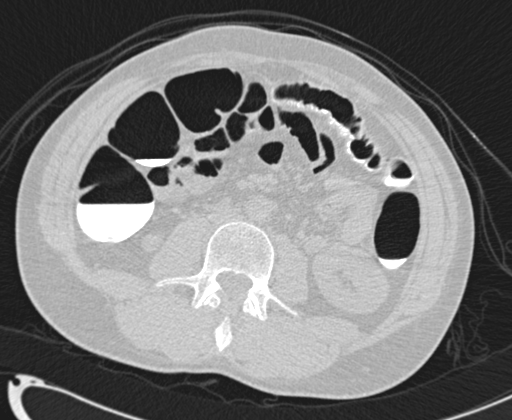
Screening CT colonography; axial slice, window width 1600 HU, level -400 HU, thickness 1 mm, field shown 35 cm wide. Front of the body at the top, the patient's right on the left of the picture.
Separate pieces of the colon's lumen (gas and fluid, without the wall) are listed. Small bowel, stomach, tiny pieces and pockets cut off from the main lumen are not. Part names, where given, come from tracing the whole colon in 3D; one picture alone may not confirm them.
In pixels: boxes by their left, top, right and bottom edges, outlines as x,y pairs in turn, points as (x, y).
The fluid lies against the posterior wall of the bowel, so the patient is supine (lying on the back).
The slice lies about 2 cm above the iliac crests. Colon lumen: 4 pieces.
1. Ascending colon, on the patient's right: (l=79, t=146, r=152, b=241); 4.2 cm wide; 45% of it is fluid, contrast-tagged, about 890 HU, up to 28 mm deep, fluid at (l=79, t=201, r=152, b=241).
2. Transverse colon, on the patient's right: (l=108, t=92, r=178, b=165); 4.1 cm wide; 5% of it is fluid, contrast-tagged, about 2820 HU, up to 5 mm deep, fluid at (l=138, t=158, r=167, b=165).
3. Transverse colon, near the midline: (l=165, t=69, r=241, b=131); 3.2 cm wide; no fluid.
4. Descending colon, on the patient's left: (l=375, t=193, r=418, b=267); 2.9 cm wide; about 10% fluid, tagged (860 HU), up to 8 mm deep, fluid at (l=380, t=257, r=406, b=267).